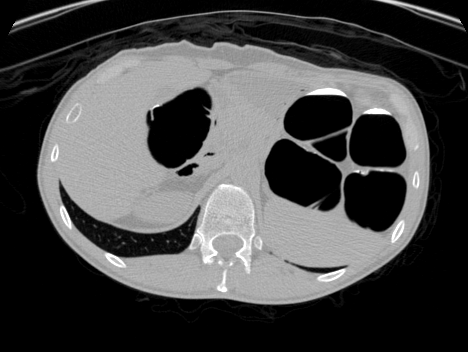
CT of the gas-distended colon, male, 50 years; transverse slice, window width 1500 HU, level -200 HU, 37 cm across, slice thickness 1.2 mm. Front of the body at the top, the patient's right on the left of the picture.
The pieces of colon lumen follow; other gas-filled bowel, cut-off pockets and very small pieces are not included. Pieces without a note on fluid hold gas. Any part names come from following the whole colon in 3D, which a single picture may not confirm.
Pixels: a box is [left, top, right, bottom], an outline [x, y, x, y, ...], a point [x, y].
Position: prone, as the fluid layers on the anterior side.
Level: about 14 cm above the iliac crests. Colon lumen: 6 pieces.
Hepatic flexure, on the patient's right, at [147, 88, 210, 167]: 4.2 cm wide. Transverse colon, on the patient's left, at [265, 139, 340, 209]: 4.0 cm wide. Transverse colon, on the patient's left, at [284, 89, 351, 139]: 3.5 cm wide, about 10% fluid, tagged bright, near 1210 HU, up to 7 mm deep, fluid at [307, 89, 344, 97]. Transverse colon, on the patient's left, at outline [343, 133, 345, 133, 345, 156, 341, 160, 335, 160, 325, 155, 313, 145, 317, 142, 338, 136]: 1.7 cm wide. Transverse colon near the left colic (splenic) flexure, on the patient's left, at [344, 171, 405, 230]: 4.1 cm wide. Descending colon, on the patient's left, at [350, 109, 405, 166]: 4.0 cm wide, 5% of it is fluid, tagged (1820 HU), up to 5 mm deep, fluid at [365, 109, 389, 115].